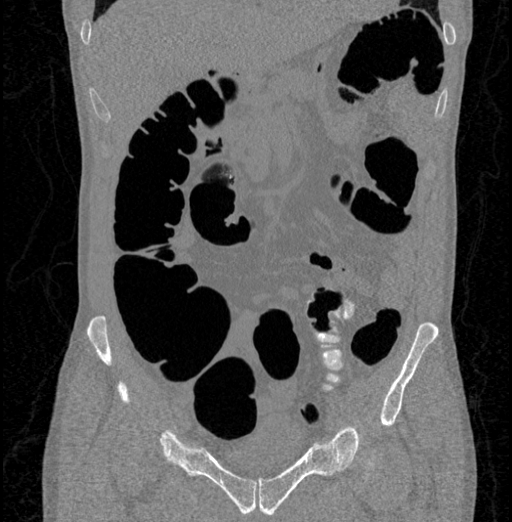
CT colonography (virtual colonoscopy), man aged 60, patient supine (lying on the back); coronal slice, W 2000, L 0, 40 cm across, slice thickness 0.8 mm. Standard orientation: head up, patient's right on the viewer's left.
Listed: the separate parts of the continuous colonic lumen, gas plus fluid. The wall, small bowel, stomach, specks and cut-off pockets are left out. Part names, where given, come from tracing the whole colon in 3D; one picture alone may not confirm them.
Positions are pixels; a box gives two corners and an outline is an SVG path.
15 separate pieces of colon lumen.
1. Right colic (hepatic) flexure running into the ascending colon, on the patient's right: outline M201 80L223 101L222 117L210 125L197 116L195 125H187L195 138L193 152L187 154L180 147L176 149L188 161V172L181 183L168 180L173 185L168 187L170 191L179 189L182 193L179 220L175 224L163 223L173 230L167 242L124 250L115 239L116 190L124 160L134 158L129 150L132 137L139 129L146 135L150 133L142 124L147 119L158 122L155 113L167 117L160 106L175 93H181L194 110L196 104L187 87Z; 4.4 cm wide; gas-filled, no fluid.
2. Ascending colon near the cecum, on the patient's right: x1=114 y1=255 x2=229 y2=380; 5.7 cm wide; gas only.
3. Ascending colon, on the patient's right: x1=155 y1=246 x2=173 y2=260; 0.8 cm wide; gas only.
4. Transverse colon, on the patient's right: outline M222 169L232 173L227 187L234 194L233 210L223 218L224 225H237L240 217H244L249 225L246 240L228 245L216 244L202 236L193 223L190 207L191 192L197 185L206 182L205 174Z; 3.2 cm wide; almost all gas.
5. Cecum, on the patient's right: x1=194 y1=357 x2=255 y2=438; 4.2 cm wide; gas only.
6. Right colic (hepatic) flexure, on the patient's right: x1=220 y1=79 x2=235 y2=99; 1.0 cm wide; gas only.
7. Sigmoid colon near the rectum, near the midline: x1=254 y1=310 x2=299 y2=379; 3.1 cm wide; no fluid.
8. Sigmoid colon, on the patient's left: x1=301 y1=405 x2=317 y2=421; 0.9 cm wide; gas-filled, no fluid.
9. Sigmoid colon, on the patient's left: outline M322 288L324 290H336L342 300L354 305L353 311L348 318L340 316V309L336 311L329 309L326 312L327 317L332 319V321L327 323L328 326L337 328V331L324 332L336 335L339 337V341H319L315 334L320 332L314 327L313 323L317 318L315 316L310 317L307 314L309 301L312 303L315 301L313 293Z; 1.6 cm wide; 35% of it is fluid, tagged (400 HU), fluid at x1=333 y1=300 x2=354 y2=318, x1=319 y1=325 x2=337 y2=331 and x1=315 y1=334 x2=339 y2=342.
10. Sigmoid colon, on the patient's left: x1=323 y1=350 x2=341 y2=368; 1.1 cm wide; fluid-filled, almost no gas, tagged (540 HU).
11. Left colic (splenic) flexure running into the transverse colon, on the patient's left: x1=338 y1=9 x2=443 y2=93; 4.0 cm wide; gas-filled, no fluid.
12. Transverse colon near the left colic (splenic) flexure, on the patient's left: x1=340 y1=90 x2=357 y2=101; 0.6 cm wide; gas only.
13. Transverse colon, on the patient's left: x1=340 y1=182 x2=351 y2=201; 0.7 cm wide; no fluid.
14. Transverse colon, on the patient's left: outline M391 137L413 151L417 170L410 197L402 207L403 214L409 216L407 223L398 231L384 232L358 219L351 206L361 188L372 191L384 203L397 206L377 186L365 165L367 146Z; 3.6 cm wide; filled with gas.
15. Sigmoid colon near the descending colon, on the patient's left: outline M386 309L398 312L399 324L395 327L396 337L386 355L373 363H367L352 350L351 345L354 336L366 325L375 322L379 311Z; 2.8 cm wide; gas-filled, no fluid.